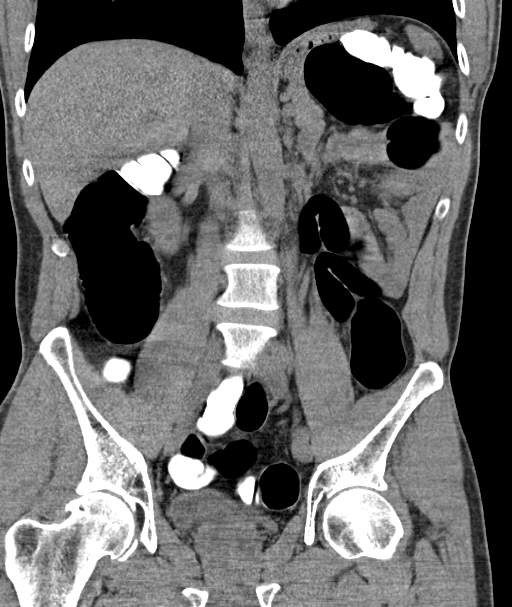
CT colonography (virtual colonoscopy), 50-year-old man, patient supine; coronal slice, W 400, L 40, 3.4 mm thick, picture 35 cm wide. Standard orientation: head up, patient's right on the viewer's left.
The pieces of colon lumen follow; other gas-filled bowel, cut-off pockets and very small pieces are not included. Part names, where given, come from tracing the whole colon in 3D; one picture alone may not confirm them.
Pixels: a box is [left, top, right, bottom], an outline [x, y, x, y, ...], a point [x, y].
9 separate pieces of colon lumen.
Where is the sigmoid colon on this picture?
Near the midline, [239, 478, 253, 502], 1.0 cm wide, filled with fluid, tagged (1310 HU); near the midline, [264, 464, 297, 507], 2.1 cm wide, gas only.
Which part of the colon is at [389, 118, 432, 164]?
Descending colon, 2.6 cm wide, no fluid.
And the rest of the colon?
Ascending colon, on the patient's right, outline [153, 155, 165, 159, 170, 165, 169, 173, 159, 193, 141, 196, 141, 215, 127, 228, 136, 242, 148, 248, 157, 268, 156, 312, 144, 336, 125, 343, 108, 338, 98, 327, 88, 305, 88, 288, 81, 277, 79, 257, 65, 227, 89, 185, 104, 185, 106, 182, 99, 181, 100, 177], 4.9 cm wide, fluid fills about 15%, tagged bright, near 1050 HU, fluid at [99, 155, 170, 195].
Ascending colon, on the patient's right, [105, 359, 127, 379], 1.3 cm wide, filled with fluid, contrast-tagged, about 820 HU.
Upper rectum or lowest sigmoid colon, near the midline, [221, 443, 252, 475], 1.6 cm wide, filled with gas.
Descending colon near the left colic (splenic) flexure, on the patient's left, outline [321, 46, 340, 46, 352, 60, 381, 70, 387, 77, 390, 95, 402, 104, 402, 110, 371, 122, 364, 118, 351, 123, 335, 115, 306, 82, 306, 61, 310, 53], 4.0 cm wide, gas-filled; some tagged residue lies along the wall.
Left colic (splenic) flexure, on the patient's left, outline [356, 31, 375, 35, 385, 41, 391, 51, 396, 48, 405, 56, 427, 61, 442, 98, 441, 110, 434, 115, 423, 114, 416, 109, 416, 103, 418, 99, 429, 96, 408, 95, 397, 82, 392, 65, 371, 62, 348, 50, 342, 38], 2.4 cm wide, filled with fluid, tagged (1680 HU).
Sigmoid-descending junction, on the patient's left, [352, 301, 403, 386], 3.4 cm wide, no fluid.